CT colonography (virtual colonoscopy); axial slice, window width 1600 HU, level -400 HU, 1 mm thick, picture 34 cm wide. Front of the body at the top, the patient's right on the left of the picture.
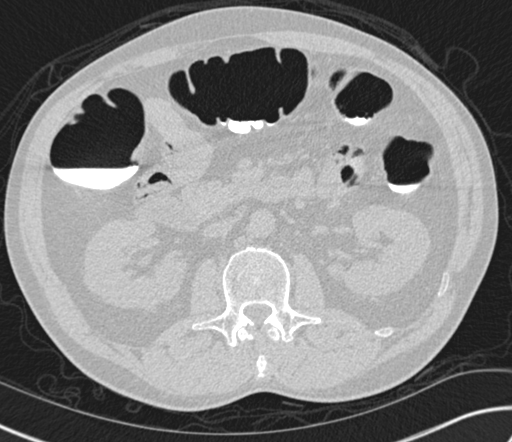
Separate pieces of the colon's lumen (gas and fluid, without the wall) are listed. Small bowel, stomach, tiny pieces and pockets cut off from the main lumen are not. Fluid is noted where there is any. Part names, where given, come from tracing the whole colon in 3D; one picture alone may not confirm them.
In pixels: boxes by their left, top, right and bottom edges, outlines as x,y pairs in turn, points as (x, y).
Patient supine (face up): fluid settles along the posterior wall.
Height: about 9 cm above the iliac crests. 4 separate pieces of colon lumen.
| Part | Side | Place | Width | Content |
| --- | --- | --- | --- | --- |
| ascending colon near the right colic (hepatic) flexure | on the patient's right | (l=51, t=89, r=143, b=188) | 4.6 cm | 20% of it is fluid, tagged (1150 HU), up to 16 mm deep, fluid at (l=54, t=165, r=136, b=188) |
| transverse colon near the right colic (hepatic) flexure | across the midline | (l=169, t=48, r=306, b=132) | 4.6 cm | about 5% fluid, tagged (1320 HU), up to 10 mm deep, fluid at (l=227, t=118, r=270, b=132) |
| transverse colon | on the patient's left | (l=336, t=73, r=391, b=124) | 2.6 cm | 10% of it is fluid, tagged bright, near 960 HU, up to 6 mm deep, fluid at (l=345, t=116, r=368, b=124) |
| descending colon | on the patient's left | (l=384, t=137, r=430, b=192) | 2.8 cm | fluid fills about 10%, tagged bright, near 880 HU, up to 8 mm deep, fluid at (l=389, t=181, r=418, b=192) |